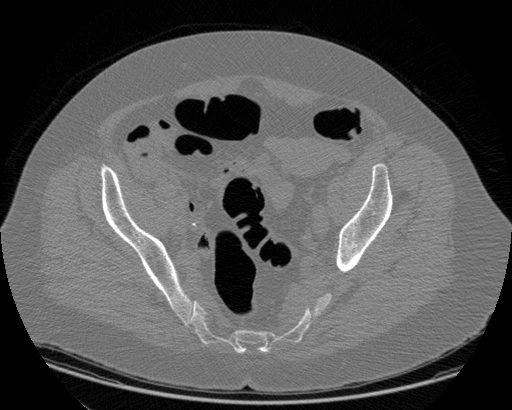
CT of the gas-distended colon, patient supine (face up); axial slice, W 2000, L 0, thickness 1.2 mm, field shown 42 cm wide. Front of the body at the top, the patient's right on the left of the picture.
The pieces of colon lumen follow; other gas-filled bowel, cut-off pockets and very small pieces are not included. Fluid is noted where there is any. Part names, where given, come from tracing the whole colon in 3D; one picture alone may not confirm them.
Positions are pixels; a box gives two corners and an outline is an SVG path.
Level: about 11 cm below the top of the iliac crests. The open lumen of the colon shows in 6 places.
Transverse colon, near the midline, at x1=175 y1=95 x2=259 y2=139: 3.4 cm wide. Transverse colon, on the patient's right, at x1=176 y1=135 x2=211 y2=154: 1.5 cm wide. Sigmoid colon near the rectum, near the midline, at x1=215 y1=232 x2=255 y2=312: 3.2 cm wide. Sigmoid colon, near the midline, at outline M240 178L247 180L254 191L258 188L263 198V206L258 212L261 217L258 223L265 229L266 234L253 248L244 237V234L252 226L245 224L239 227L237 223L247 217L248 213L242 211L231 216L224 207L223 199L226 188L230 182Z: 2.4 cm wide. Sigmoid colon, near the midline, at x1=260 y1=240 x2=290 y2=265: 1.6 cm wide. Sigmoid colon, on the patient's left, at x1=314 y1=109 x2=360 y2=139: 2.3 cm wide.